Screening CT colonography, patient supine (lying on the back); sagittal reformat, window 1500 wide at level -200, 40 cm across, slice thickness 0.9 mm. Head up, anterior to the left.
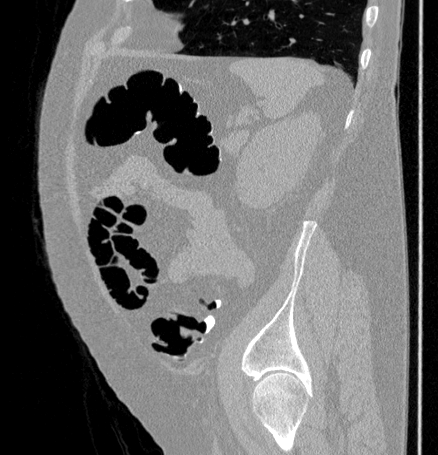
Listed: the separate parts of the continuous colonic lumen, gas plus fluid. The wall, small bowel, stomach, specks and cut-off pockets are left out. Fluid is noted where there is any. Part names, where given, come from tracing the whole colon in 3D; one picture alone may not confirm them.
In pixels: boxes by their left, top, right and bottom edges, outlines as x,y pairs in turn, points as (x, y).
The plane lies 10 cm left of the midline. Colon lumen: 2 pieces.
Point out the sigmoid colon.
Outline (179,315,192,317,198,323,206,320,213,320,214,323,208,331,203,332,196,328,179,325,179,335,183,339,190,337,191,342,185,351,180,354,170,354,155,349,152,345,153,343,164,348,168,346,168,343,160,338,158,334,154,334,151,326,152,323,159,318,167,321,171,319,175,322), 1.8 cm wide, about 5% fluid, contrast-tagged, about 1150 HU, up to 10 mm deep, fluid at (l=204, t=320, r=214, b=330).
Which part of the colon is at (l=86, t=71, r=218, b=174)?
Stretch from the descending colon to the transverse colon, 3.8 cm wide, gas, with bright residue at its wall.